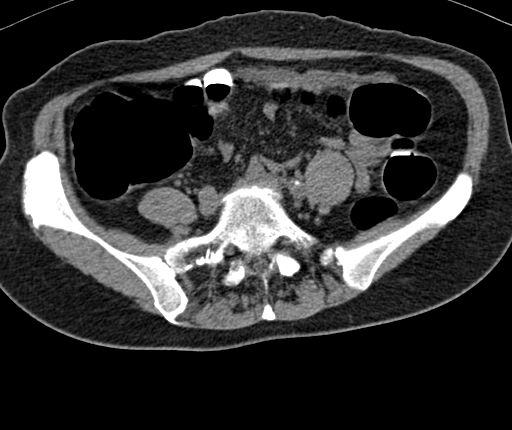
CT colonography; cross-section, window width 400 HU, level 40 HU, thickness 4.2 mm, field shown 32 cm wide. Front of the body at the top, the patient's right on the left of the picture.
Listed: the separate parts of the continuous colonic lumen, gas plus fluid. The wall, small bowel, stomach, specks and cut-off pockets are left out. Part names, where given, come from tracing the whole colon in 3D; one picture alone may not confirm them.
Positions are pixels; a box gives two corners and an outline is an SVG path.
Patient prone: fluid settles along the anterior wall.
Level: about 3 cm below the top of the iliac crests. 6 separate pieces of colon lumen.
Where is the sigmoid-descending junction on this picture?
On the patient's left, x1=353 y1=200 x2=391 y2=226, 1.4 cm wide, filled with gas; on the patient's left, x1=385 y1=157 x2=434 y2=198, 2.6 cm wide, gas, with bright residue at its wall.
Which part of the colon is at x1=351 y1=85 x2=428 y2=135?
Transverse colon, 3.2 cm wide, gas only.
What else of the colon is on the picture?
Ascending colon near the cecum, on the patient's right, x1=74 y1=95 x2=210 y2=197, 5.0 cm wide, filled with gas.
Transverse colon, on the patient's right, x1=186 y1=80 x2=202 y2=99, 1.0 cm wide, about 40% fluid, tagged (520 HU), up to 6 mm deep, fluid at x1=187 y1=80 x2=202 y2=89.
Transverse colon, near the midline, x1=206 y1=69 x2=230 y2=95, 1.5 cm wide, fluid fills about 65%, contrast-tagged, about 950 HU, up to 12 mm deep, fluid at x1=206 y1=69 x2=230 y2=87.
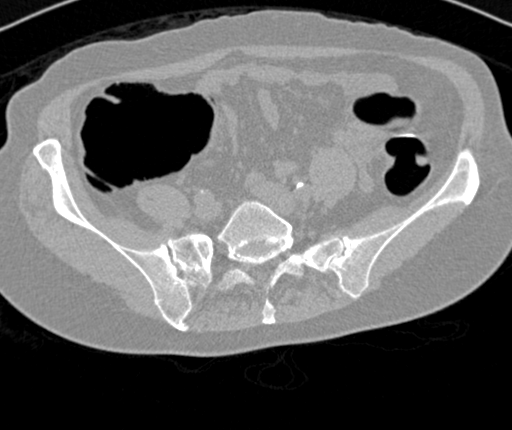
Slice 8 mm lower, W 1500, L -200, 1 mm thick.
Colon lumen: 4 pieces.
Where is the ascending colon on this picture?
On the patient's right, x1=87 y1=175 x2=110 y2=190, 0.5 cm wide, gas only.
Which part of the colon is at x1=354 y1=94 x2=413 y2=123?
Transverse colon, 1.8 cm wide, filled with gas.
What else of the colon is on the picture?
Cecum near the ascending colon, on the patient's right, x1=81 y1=83 x2=212 y2=186, 5.4 cm wide, no fluid.
Sigmoid colon near the descending colon, on the patient's left, x1=385 y1=138 x2=429 y2=194, 1.9 cm wide, gas, with bright residue at its wall.
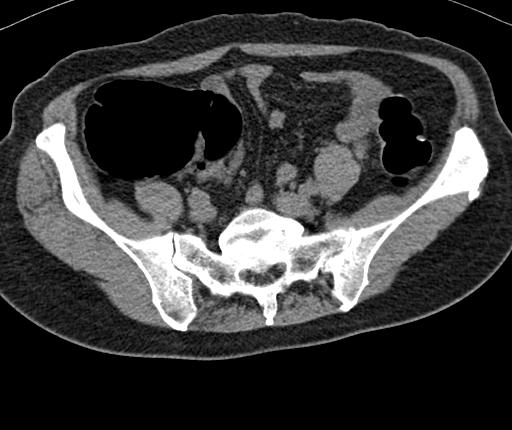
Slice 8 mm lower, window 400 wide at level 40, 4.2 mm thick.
Colon lumen: 2 pieces.
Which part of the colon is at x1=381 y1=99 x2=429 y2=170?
Sigmoid colon near the descending colon, 2.0 cm wide, gas only.
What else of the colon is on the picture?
Cecum near the ascending colon, on the patient's right, x1=86 y1=82 x2=239 y2=178, 5.5 cm wide, gas only.